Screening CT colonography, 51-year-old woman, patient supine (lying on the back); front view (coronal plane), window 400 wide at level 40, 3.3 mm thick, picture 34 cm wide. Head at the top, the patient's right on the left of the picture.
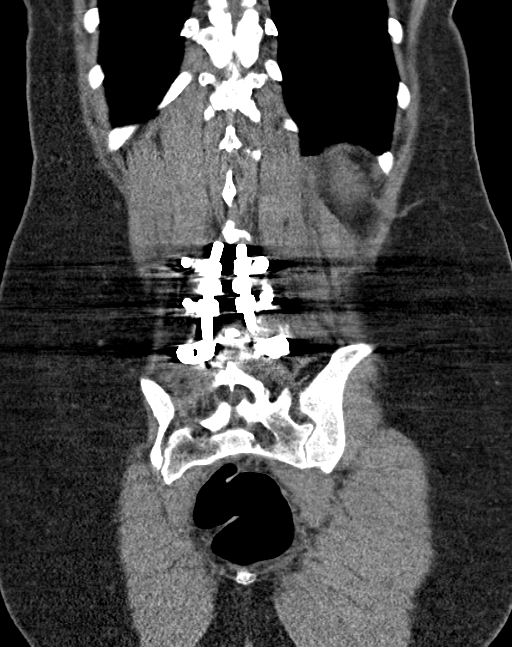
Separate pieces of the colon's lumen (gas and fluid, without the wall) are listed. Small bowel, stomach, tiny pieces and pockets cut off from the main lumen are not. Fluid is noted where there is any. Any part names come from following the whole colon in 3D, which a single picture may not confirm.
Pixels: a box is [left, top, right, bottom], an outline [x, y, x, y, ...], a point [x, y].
Colon lumen: one piece.
1. Colon, near the midline: [195, 466, 291, 561]; 3.5 cm wide.